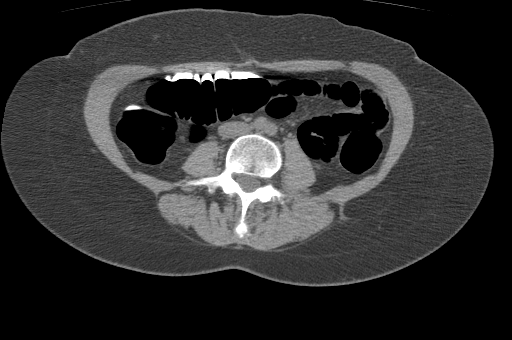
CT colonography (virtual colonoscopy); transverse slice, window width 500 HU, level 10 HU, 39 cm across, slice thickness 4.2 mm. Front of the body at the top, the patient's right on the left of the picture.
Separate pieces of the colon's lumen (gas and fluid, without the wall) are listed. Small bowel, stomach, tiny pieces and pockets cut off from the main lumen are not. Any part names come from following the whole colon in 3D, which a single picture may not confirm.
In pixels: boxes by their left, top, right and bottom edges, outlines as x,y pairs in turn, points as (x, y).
Patient prone (lying on the front): fluid settles along the front wall.
Level: about 2 cm above the iliac crests. The open lumen of the colon shows in 3 places.
1. Ascending colon, on the patient's right: outline (136,112,167,118,172,122,173,126,160,119,156,120,157,129,161,136,163,138,166,136,171,137,171,141,165,147,164,155,160,160,152,161,142,158,119,136,117,132,121,122,129,122,133,125,140,122,143,116,141,113); 2.4 cm wide; no fluid.
2. Transverse colon, on the patient's right: (l=147, t=73, r=268, b=123); 3.0 cm wide; fluid fills about 15%, contrast-tagged, about 820 HU, up to 8 mm deep, fluid at (l=164, t=73, r=213, b=83) and (l=216, t=73, r=260, b=81).
3. Descending colon, on the patient's left: (l=341, t=134, r=380, b=171); 2.3 cm wide; gas only.